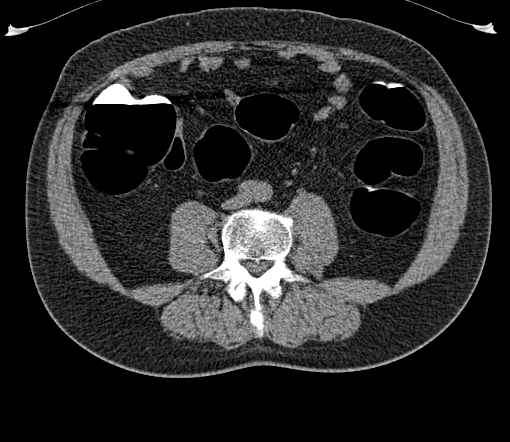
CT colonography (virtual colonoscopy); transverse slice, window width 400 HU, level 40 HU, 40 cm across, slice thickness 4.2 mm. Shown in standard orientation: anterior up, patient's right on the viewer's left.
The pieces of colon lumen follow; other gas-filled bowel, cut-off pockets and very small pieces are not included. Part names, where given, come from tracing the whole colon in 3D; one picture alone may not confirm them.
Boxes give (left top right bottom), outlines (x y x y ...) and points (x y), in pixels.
The fluid lies against the front wall of the bowel, so the patient is prone (face down).
The slice lies about 1 cm above the iliac crests. The open lumen of the colon shows in 8 places.
| Part | Side | Place | Width | Content |
| --- | --- | --- | --- | --- |
| cecum near the ascending colon | on the patient's right | (83 151 144 192) | 3.1 cm | filled with gas |
| cecum near the ascending colon | on the patient's right | (85 140 108 147) | 0.5 cm | no fluid |
| cecum | on the patient's right | outline (114 84 123 86 134 99 162 97 173 109 172 135 163 153 153 162 147 162 140 151 115 136 88 129 86 116 90 108 102 91) | 4.2 cm | 20% of it is fluid, contrast-tagged, about 1120 HU, up to 18 mm deep, fluid at (94 84 168 106) |
| sigmoid colon | on the patient's right | (195 127 248 179) | 3.6 cm | gas-filled, no fluid |
| sigmoid colon | near the midline | (236 95 297 137) | 3.2 cm | filled with gas |
| descending colon | on the patient's left | (353 191 416 234) | 3.3 cm | filled with gas |
| sigmoid-descending junction | on the patient's left | (357 139 421 182) | 2.5 cm | gas only |
| sigmoid colon | on the patient's left | (362 82 423 128) | 2.7 cm | 5% of it is fluid, tagged (400 HU), up to 5 mm deep, fluid at (384 84 401 90) |